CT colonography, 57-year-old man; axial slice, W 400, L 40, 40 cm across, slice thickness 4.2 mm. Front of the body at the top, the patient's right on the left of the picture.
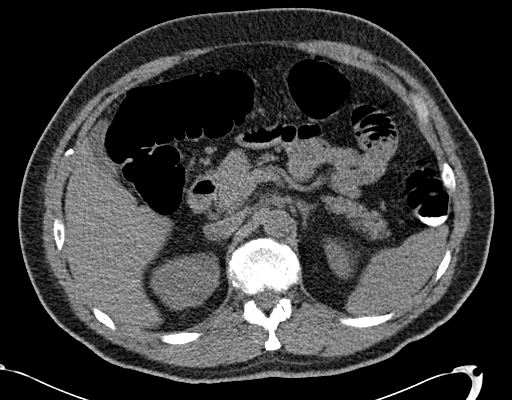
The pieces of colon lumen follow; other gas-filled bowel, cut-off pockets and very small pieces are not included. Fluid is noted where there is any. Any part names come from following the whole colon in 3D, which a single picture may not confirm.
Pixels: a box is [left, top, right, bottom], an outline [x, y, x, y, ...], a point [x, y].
The fluid lies against the back wall of the bowel, so the patient is supine.
The slice lies about 14 cm above the top of the iliac crests. Colon lumen: 4 pieces.
1. Colon, on the patient's right: outline [224, 71, 238, 72, 252, 84, 250, 105, 240, 120, 233, 116, 230, 128, 218, 135, 206, 134, 201, 125, 198, 135, 189, 136, 184, 130, 181, 138, 174, 134, 167, 141, 154, 139, 152, 144, 137, 148, 146, 150, 150, 157, 161, 147, 170, 147, 178, 155, 172, 166, 182, 170, 179, 201, 172, 210, 160, 211, 124, 172, 135, 157, 129, 155, 119, 162, 110, 155, 106, 143, 109, 129, 130, 91, 191, 76, 202, 79, 206, 74, 214, 74, 221, 81]; 4.2 cm wide.
2. Colon, on the patient's left: [290, 61, 343, 117]; 3.2 cm wide.
3. Colon, on the patient's left: outline [413, 177, 420, 178, 424, 181, 435, 180, 440, 185, 438, 188, 435, 189, 424, 187, 422, 189, 423, 196, 415, 203, 414, 206, 410, 204, 409, 198, 411, 194, 420, 187, 420, 182, 418, 181, 414, 184, 411, 184]; 0.8 cm wide.
4. Colon, on the patient's left: [420, 192, 446, 225]; 1.8 cm wide; fluid fills about 40%, tagged bright, near 460 HU, up to 10 mm deep, fluid at [420, 213, 446, 225].